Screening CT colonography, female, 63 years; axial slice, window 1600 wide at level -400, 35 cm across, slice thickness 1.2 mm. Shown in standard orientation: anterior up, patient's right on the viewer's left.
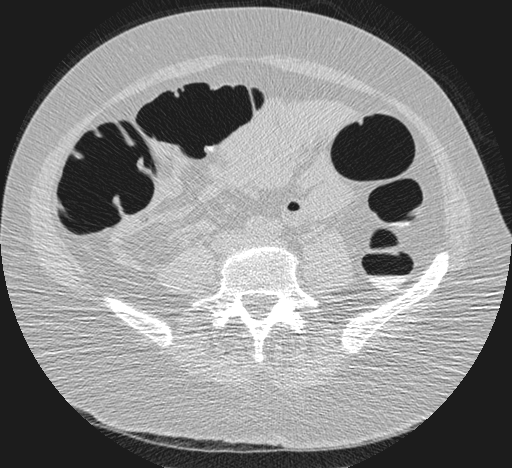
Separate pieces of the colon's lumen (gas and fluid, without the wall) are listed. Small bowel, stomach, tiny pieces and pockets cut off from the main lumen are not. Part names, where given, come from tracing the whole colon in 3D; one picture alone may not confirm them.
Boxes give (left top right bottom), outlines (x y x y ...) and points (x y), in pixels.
Position: supine, as the fluid layers on the posterior side.
The slice lies about 1 cm below the top of the iliac crests. Colon lumen: 7 pieces.
1. Colon, on the patient's right: (57 121 154 233); 3.7 cm wide; gas only.
2. Colon, on the patient's right: outline (195 83 204 83 211 91 243 86 251 110 249 120 218 142 205 144 205 154 200 158 187 154 178 143 159 140 153 133 148 135 136 120 141 108 163 93 169 91 178 98 178 89 183 92 184 86); 3.9 cm wide; gas only.
3. Colon, near the midline: (253 89 262 108); 0.5 cm wide; gas-filled, no fluid.
4. Colon, on the patient's left: (331 114 414 180); 4.1 cm wide; filled with gas.
5. Colon, on the patient's left: (362 253 412 289); 2.3 cm wide; fluid fills about 35%, tagged (340 HU), up to 12 mm deep, fluid at (368 273 408 289).
6. Colon, on the patient's left: (368 179 421 221); 2.5 cm wide; filled with gas.
7. Colon, on the patient's left: (370 229 396 247); 1.0 cm wide; filled with gas.